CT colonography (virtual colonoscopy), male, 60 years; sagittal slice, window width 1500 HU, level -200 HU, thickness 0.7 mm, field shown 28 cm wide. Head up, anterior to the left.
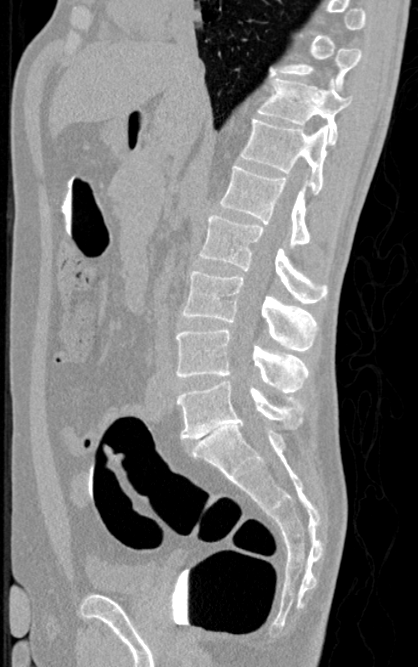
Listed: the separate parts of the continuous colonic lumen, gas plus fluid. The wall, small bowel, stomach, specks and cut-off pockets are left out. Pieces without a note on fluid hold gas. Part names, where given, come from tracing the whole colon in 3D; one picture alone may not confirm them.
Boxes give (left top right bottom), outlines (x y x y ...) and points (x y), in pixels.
Position: prone (lying on the front), as the fluid layers on the front side.
The plane lies 1 cm right of the midline. Colon lumen: 5 pieces.
Transverse colon at outline (76 179 87 183 90 188 108 237 101 253 90 257 79 248 73 236 68 235 66 216 61 210 69 182): 2.4 cm wide, fluid fills about 15%, tagged (660 HU), up to 9 mm deep, fluid at (61 182 73 235). Sigmoid colon near the rectum at outline (128 417 144 424 154 450 173 474 185 477 208 496 191 530 180 534 160 517 149 497 135 489 122 464 125 454 114 452 103 442 104 467 113 473 131 508 154 521 161 530 161 540 155 547 125 545 108 529 89 493 89 473 96 466 103 436 116 420): 3.0 cm wide, a little fluid, tagged bright, near 620 HU, up to 4 mm deep, fluid at (89 468 94 495). Rectum at (172 550 275 633): 5.2 cm wide, 15% of it is fluid, tagged (970 HU), up to 13 mm deep, fluid at (172 569 191 625). Rectosigmoid region at (199 498 240 541): 2.0 cm wide. Rectum at (233 520 275 554): 1.9 cm wide.